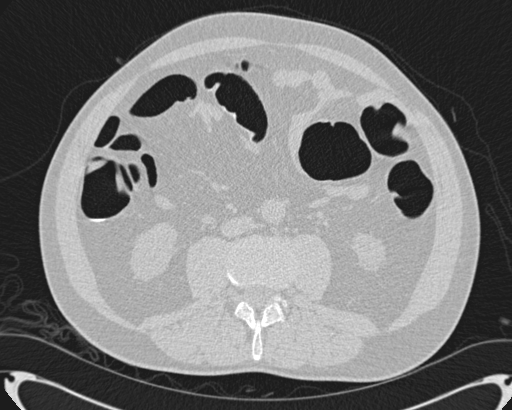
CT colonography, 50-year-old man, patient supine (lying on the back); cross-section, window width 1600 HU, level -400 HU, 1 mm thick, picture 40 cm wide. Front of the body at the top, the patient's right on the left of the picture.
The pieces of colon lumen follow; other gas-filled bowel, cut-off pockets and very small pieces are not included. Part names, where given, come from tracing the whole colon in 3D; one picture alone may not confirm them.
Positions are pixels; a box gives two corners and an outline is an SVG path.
The slice lies about 6 cm above the top of the iliac crests. 6 separate pieces of colon lumen.
| Part | Side | Place | Width | Content |
| --- | --- | --- | --- | --- |
| ascending colon | on the patient's right | x1=82 y1=161 x2=129 y2=217 | 2.9 cm | gas, with bright residue at its wall |
| ascending colon | on the patient's right | x1=120 y1=166 x2=131 y2=189 | 0.4 cm | gas only |
| ascending colon | on the patient's right | x1=129 y1=165 x2=138 y2=181 | 0.5 cm | filled with gas |
| sigmoid colon | on the patient's left | x1=299 y1=122 x2=370 y2=179 | 4.1 cm | gas-filled, no fluid |
| sigmoid colon | on the patient's left | outline M386 103L395 107L403 115L405 121L404 123L397 121L390 132L393 139L402 141L407 145L405 150L394 155L377 151L371 145L361 124V116L366 108L371 107L377 111Z | 2.3 cm | gas only |
| descending colon | on the patient's left | x1=388 y1=161 x2=432 y2=216 | 2.5 cm | gas only |